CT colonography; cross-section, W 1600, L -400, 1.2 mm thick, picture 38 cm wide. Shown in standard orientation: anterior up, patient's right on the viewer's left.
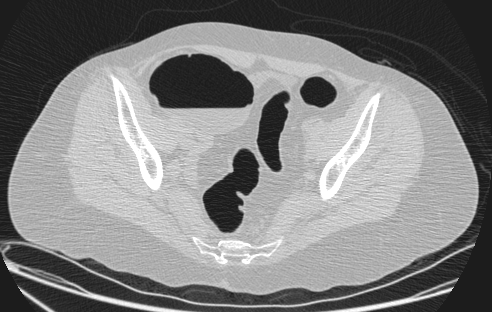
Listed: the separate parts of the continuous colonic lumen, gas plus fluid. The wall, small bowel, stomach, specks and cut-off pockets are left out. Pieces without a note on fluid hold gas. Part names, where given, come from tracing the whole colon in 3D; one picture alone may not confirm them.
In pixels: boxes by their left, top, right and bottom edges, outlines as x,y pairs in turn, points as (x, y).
Position: supine (face up), as the fluid layers on the back side.
Level: about 8 cm below the iliac crests. Colon lumen: 4 pieces.
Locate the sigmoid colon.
Sigmoid colon near the rectum, near the midline, outline (244,149,253,155,258,165,257,181,247,194,240,190,235,191,242,201,242,204,237,205,242,217,234,229,223,231,210,217,203,197,214,184,234,171,235,156), 2.6 cm wide; on the patient's left, outline (283,92,288,95,287,100,283,102,287,112,277,140,280,168,274,170,264,159,257,140,265,105,274,96), 1.9 cm wide; on the patient's left, (l=300, t=77, r=335, b=106), 2.1 cm wide.
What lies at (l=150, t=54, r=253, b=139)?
Cecum, 5.7 cm wide, fluid fills about 30%, untagged (30 HU), up to 27 mm deep, fluid at (l=160, t=105, r=248, b=139).